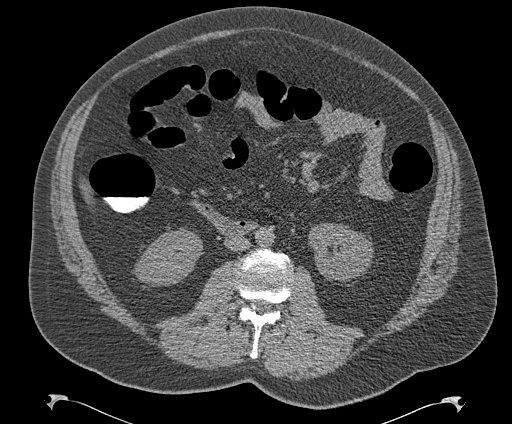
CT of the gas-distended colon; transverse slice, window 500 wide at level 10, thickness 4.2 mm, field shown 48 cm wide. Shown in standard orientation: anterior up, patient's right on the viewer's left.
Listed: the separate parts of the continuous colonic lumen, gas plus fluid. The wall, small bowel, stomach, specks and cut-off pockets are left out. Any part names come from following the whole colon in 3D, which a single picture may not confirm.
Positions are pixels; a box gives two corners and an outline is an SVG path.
The fluid lies against the back wall of the bowel, so the patient is supine (lying on the back).
Level: about 7 cm above the top of the iliac crests. 3 separate pieces of colon lumen.
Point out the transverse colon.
On the patient's right, x1=131 y1=112 x2=152 y2=131, 1.6 cm wide, gas-filled, no fluid.
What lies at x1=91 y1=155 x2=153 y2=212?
Ascending colon, 4.2 cm wide, fluid fills about 20%, tagged bright, near 610 HU, up to 17 mm deep, fluid at x1=105 y1=195 x2=147 y2=212.
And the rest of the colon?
Descending colon, on the patient's left, x1=391 y1=143 x2=431 y2=190, 3.4 cm wide, gas only.
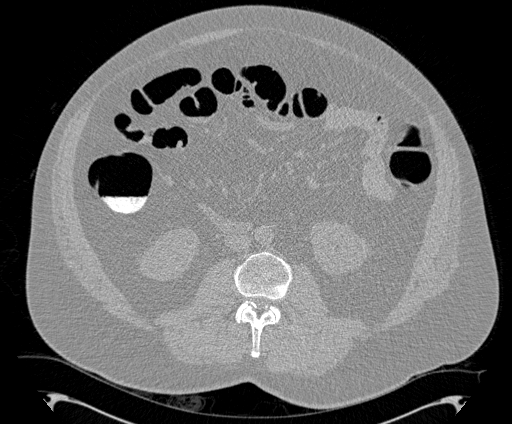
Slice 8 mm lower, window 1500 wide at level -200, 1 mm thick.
The open lumen of the colon shows in 3 places.
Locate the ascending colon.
On the patient's right, x1=89 y1=153 x2=151 y2=212, 4.6 cm wide, fluid fills about 20%, contrast-tagged, about 620 HU, up to 17 mm deep, fluid at x1=103 y1=195 x2=145 y2=212.
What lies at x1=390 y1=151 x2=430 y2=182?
Descending colon, 2.8 cm wide, gas only.
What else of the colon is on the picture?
Descending colon, on the patient's left, outline M412 128L417 130L419 144L399 145L409 134Z, 1.1 cm wide, gas-filled, no fluid.
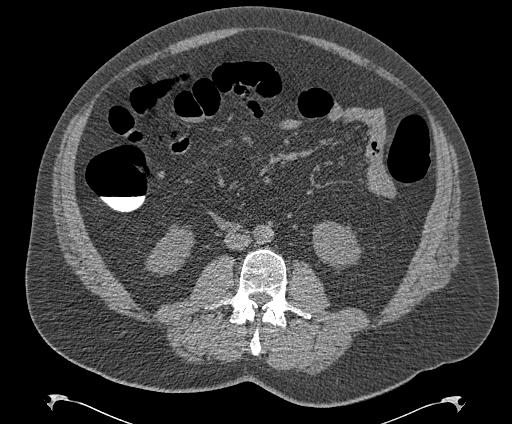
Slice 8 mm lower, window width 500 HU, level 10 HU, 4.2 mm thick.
2 separate pieces of colon lumen.
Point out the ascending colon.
On the patient's right, x1=86 y1=147 x2=145 y2=210, 4.1 cm wide, fluid fills about 20%, tagged (580 HU), up to 15 mm deep, fluid at x1=101 y1=195 x2=143 y2=210.
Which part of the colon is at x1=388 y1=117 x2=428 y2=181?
Descending colon, 3.6 cm wide, gas-filled, no fluid.